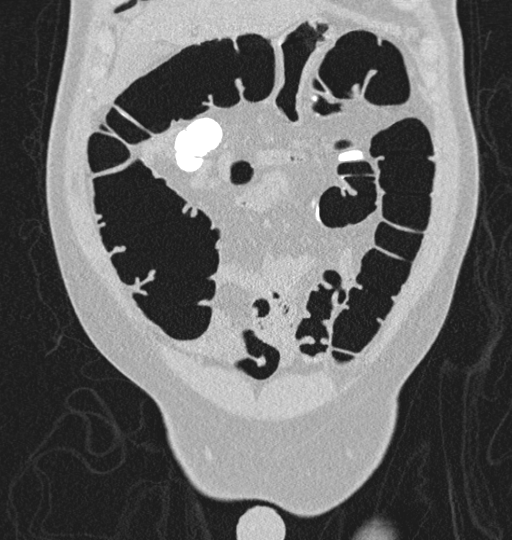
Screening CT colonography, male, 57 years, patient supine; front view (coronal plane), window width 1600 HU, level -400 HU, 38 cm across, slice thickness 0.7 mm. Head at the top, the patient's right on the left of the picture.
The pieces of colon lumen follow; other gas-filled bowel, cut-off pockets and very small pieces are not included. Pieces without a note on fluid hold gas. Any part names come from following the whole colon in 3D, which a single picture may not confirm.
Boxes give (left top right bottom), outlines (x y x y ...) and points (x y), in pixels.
12 separate pieces of colon lumen.
1. Loop of colon, on the patient's right: (88 133 128 171); 2.4 cm wide.
2. Loop of colon, on the patient's right: outline (138 161 183 199 183 214 191 208 189 217 195 218 200 210 210 221 209 229 217 231 213 247 218 262 216 270 206 277 214 282 214 291 210 299 196 302 210 308 209 322 192 339 176 339 168 334 135 300 133 294 149 294 141 287 155 278 156 269 151 268 141 280 135 276 133 284 127 284 111 259 115 253 124 252 126 246 114 245 108 250 103 242 100 230 106 222 98 222 103 216 96 211 93 180 115 174); 5.4 cm wide.
3. Loop of colon, on the patient's right: outline (112 108 124 119 145 131 149 136 137 142 128 142 125 140 107 123 106 117); 1.3 cm wide.
4. Loop of colon, on the patient's right: outline (247 34 257 34 272 49 273 83 265 97 247 99 246 87 237 77 233 82 239 99 233 105 218 106 209 93 208 100 201 101 207 107 205 110 189 119 173 118 160 132 145 127 116 104 115 100 131 84 186 47 229 39 238 54 238 37); 4.2 cm wide.
5. Loop of colon, on the patient's right: (175 120 220 165); 2.3 cm wide; filled with fluid, contrast-tagged, about 1040 HU.
6. Loop of colon, on the patient's left: outline (326 271 335 272 339 276 340 282 338 288 330 296 329 318 323 318 320 321 327 336 321 336 319 343 327 346 324 350 310 355 302 351 300 346 305 344 313 345 316 342 314 337 305 334 298 339 296 332 303 319 311 317 311 313 307 308 311 292 318 292 319 285 326 290 334 288 324 277); 1.6 cm wide.
7. Loop of colon, on the patient's left: (314 97 339 114); 1.0 cm wide.
8. Loop of colon, on the patient's left: (319 31 409 105); 3.1 cm wide.
9. Loop of colon, on the patient's left: (320 162 376 226); 2.3 cm wide; gas, with bright residue at its wall.
10. Loop of colon, on the patient's left: outline (381 222 399 231 422 234 419 246 409 262 405 280 397 293 390 296 388 312 383 319 375 318 379 326 371 339 358 351 334 346 333 326 342 310 350 308 347 303 350 290 363 289 356 279 365 255 375 249 387 257 405 260 376 244 375 234); 3.1 cm wide.
11. Loop of colon, on the patient's left: (332 351 352 360); 0.6 cm wide.
12. Loop of colon, on the patient's left: (370 119 433 230); 3.9 cm wide.